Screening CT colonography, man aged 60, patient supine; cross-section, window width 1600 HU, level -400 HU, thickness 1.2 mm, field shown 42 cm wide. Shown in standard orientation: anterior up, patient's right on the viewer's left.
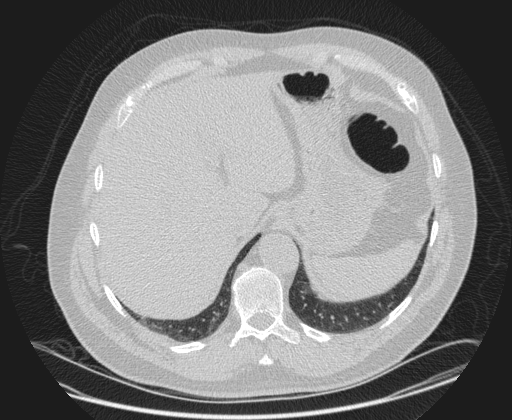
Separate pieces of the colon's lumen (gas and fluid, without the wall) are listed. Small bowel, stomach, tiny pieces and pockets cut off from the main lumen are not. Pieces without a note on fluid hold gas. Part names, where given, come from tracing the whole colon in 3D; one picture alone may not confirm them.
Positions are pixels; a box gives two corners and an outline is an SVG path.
The slice lies about 16 cm above the iliac crests. One piece of colon lumen.
| Part | Side | Place | Width |
| --- | --- | --- | --- |
| splenic flexure | on the patient's left | outline M364 114L375 116L376 122L383 121L385 123L382 126L383 129L392 128L396 140L391 148L402 146L408 155L403 168L393 172L378 170L356 152L348 129Z | 3.0 cm |
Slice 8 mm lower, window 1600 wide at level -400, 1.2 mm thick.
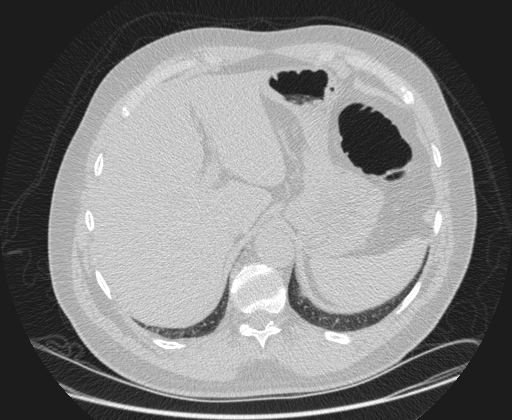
One piece of colon lumen.
| Part | Side | Place | Width |
| --- | --- | --- | --- |
| splenic flexure | on the patient's left | x1=339 y1=104 x2=411 y2=174 | 4.3 cm |
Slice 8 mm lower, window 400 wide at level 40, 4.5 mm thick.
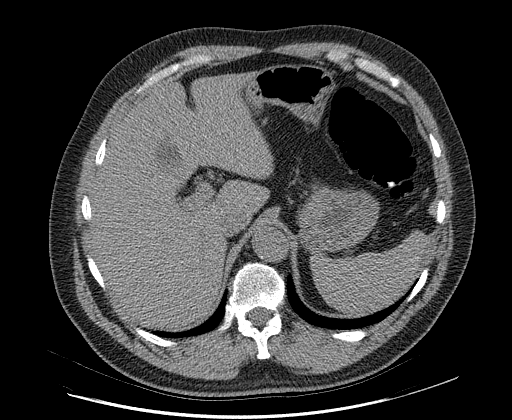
One piece of colon lumen.
| Part | Side | Place | Width |
| --- | --- | --- | --- |
| splenic flexure | on the patient's left | outline M342 90L352 91L362 98L356 106L368 101L393 120L410 147L405 157L406 161H413L409 174L378 181L374 171L365 177L359 166L349 164L344 156L348 150L340 147L346 140L336 141L331 134L333 102Z | 4.6 cm |